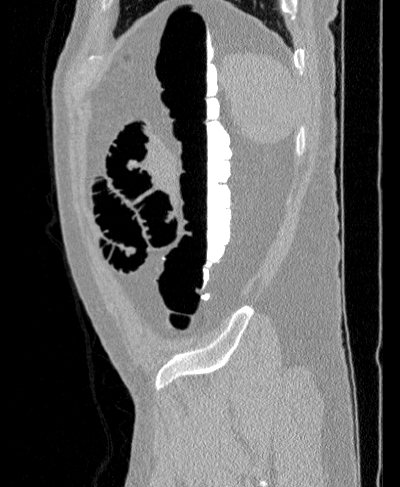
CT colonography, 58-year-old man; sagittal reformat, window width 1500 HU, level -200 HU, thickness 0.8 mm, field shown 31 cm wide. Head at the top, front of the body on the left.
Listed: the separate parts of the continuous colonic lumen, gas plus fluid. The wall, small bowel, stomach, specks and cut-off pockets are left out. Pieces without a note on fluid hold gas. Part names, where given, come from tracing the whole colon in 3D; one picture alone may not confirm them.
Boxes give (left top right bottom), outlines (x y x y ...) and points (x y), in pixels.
The fluid lies against the posterior wall of the bowel, so the patient is supine (face up).
The plane lies 12 cm left of the midline. Colon lumen: 2 pieces.
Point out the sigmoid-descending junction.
(170 314 189 328), 1.1 cm wide.
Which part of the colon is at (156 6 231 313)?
Descending colon running into the splenic flexure, 4.2 cm wide, about 30% fluid, contrast-tagged, about 1150 HU, up to 23 mm deep, fluid at (202 31 231 285) and (200 295 209 299).